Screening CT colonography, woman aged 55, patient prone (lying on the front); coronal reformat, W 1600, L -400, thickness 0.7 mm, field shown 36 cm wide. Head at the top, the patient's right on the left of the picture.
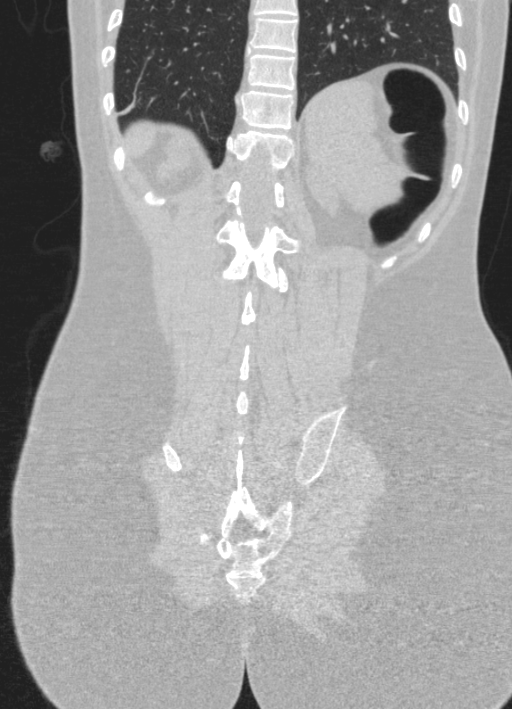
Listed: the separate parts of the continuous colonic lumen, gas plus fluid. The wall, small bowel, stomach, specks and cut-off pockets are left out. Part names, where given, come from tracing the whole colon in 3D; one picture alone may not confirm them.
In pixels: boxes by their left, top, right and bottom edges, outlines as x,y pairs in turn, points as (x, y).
The open lumen of the colon shows in one place.
1. Colon, on the patient's left: outline (401,69,426,77,442,99,440,179,435,196,406,229,393,239,379,241,371,225,373,217,402,202,408,179,432,180,428,174,416,171,411,162,406,143,417,132,398,132,390,125,394,110,384,82,389,73); 3.5 cm wide; no fluid.